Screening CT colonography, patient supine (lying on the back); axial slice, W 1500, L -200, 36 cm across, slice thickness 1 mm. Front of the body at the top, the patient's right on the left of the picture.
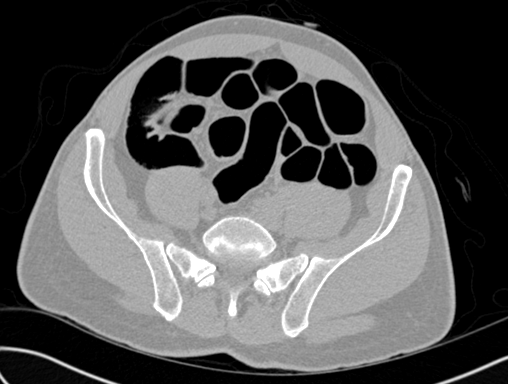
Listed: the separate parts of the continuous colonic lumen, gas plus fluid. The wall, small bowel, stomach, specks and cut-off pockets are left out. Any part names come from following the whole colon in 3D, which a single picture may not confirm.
In pixels: boxes by their left, top, right and bottom edges, outlines as x,y pairs in turn, points as (x, y).
The slice lies about 5 cm below the iliac crests. The open lumen of the colon shows in 2 places.
1. Sigmoid colon, near the midline: outline (268,102,275,103,285,119,272,163,260,182,237,199,223,202,213,181,221,171,243,158,252,115,259,106); 2.3 cm wide; filled with gas.
2. Sigmoid-descending junction, on the patient's left: (l=316, t=80, r=364, b=133); 2.9 cm wide; filled with gas.